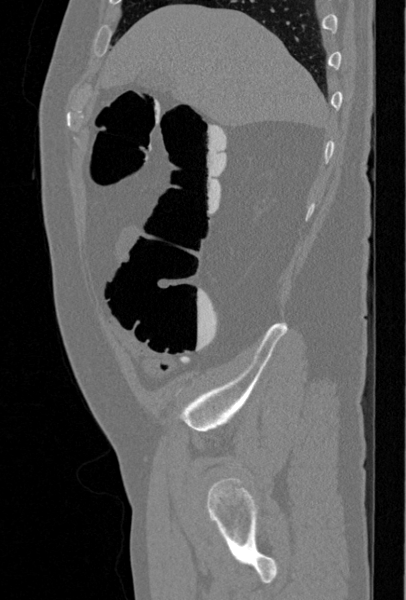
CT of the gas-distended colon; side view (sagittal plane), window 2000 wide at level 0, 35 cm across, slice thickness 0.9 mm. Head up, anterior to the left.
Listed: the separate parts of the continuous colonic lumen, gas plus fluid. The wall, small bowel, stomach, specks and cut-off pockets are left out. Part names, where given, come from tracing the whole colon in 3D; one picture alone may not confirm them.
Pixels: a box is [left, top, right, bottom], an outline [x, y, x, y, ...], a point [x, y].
Position: supine (face up), as the fluid layers on the back side.
The plane lies 12 cm right of the midline. The open lumen of the colon shows in 2 places.
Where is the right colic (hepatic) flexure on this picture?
[90, 91, 154, 184], 4.0 cm wide, gas, with bright residue at its wall.
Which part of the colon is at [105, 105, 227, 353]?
Stretch from the ascending colon to the cecum, 5.5 cm wide, about 15% fluid, tagged (430 HU), up to 21 mm deep, fluid at [204, 120, 227, 221] and [194, 287, 216, 349].